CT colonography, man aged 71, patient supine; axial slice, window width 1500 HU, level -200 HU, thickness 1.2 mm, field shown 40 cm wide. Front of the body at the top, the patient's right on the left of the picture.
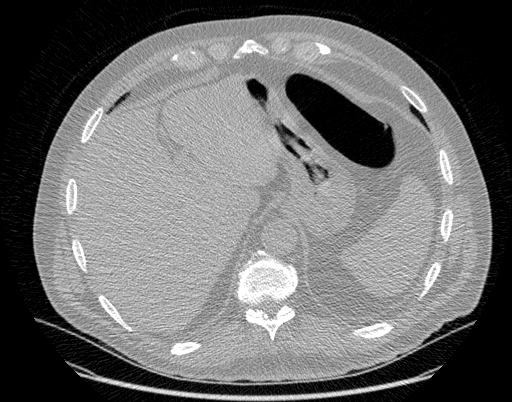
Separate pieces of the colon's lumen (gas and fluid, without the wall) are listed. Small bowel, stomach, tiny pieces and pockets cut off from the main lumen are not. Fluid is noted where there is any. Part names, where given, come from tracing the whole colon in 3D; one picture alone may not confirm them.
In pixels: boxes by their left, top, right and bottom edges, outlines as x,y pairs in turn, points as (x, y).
Height: about 18 cm above the top of the iliac crests. Colon lumen: one piece.
Splenic flexure running into the transverse colon, on the patient's left, at outline (295,74,332,88,383,124,384,132,389,126,393,156,388,163,378,167,361,164,329,143,287,95,287,81): 3.7 cm wide.